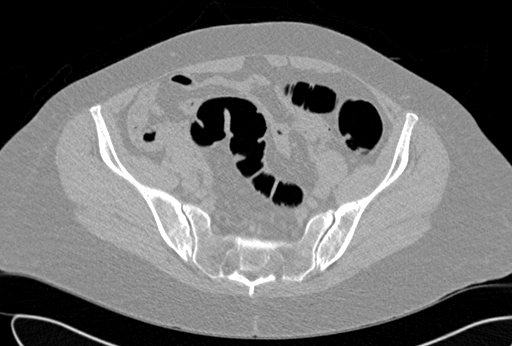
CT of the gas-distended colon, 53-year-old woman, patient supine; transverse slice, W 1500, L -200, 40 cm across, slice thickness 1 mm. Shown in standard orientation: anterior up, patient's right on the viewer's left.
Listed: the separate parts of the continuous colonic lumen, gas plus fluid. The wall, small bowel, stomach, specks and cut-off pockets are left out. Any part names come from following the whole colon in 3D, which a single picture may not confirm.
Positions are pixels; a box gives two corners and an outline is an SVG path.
Height: about 7 cm below the iliac crests. 5 separate pieces of colon lumen.
Sigmoid colon, near the midline, at outline M229 97L250 102L264 120L265 130L256 139L258 143L264 142L259 161L261 166L250 175L243 174L237 166L246 156L231 150L234 134L230 128L231 114L225 106L222 111V138L202 145L191 134L193 123L204 127L203 121L197 116L203 103Z: 2.5 cm wide, gas only. Sigmoid colon, near the midline, at x1=253 y1=174 x2=273 y2=195: 1.2 cm wide, filled with gas. Sigmoid colon, near the midline, at x1=273 y1=182 x2=301 y2=204: 1.5 cm wide, gas-filled, no fluid. Transverse colon, on the patient's left, at x1=292 y1=82 x2=335 y2=112: 2.0 cm wide, gas only. Sigmoid-descending junction, on the patient's left, at x1=339 y1=101 x2=381 y2=149: 2.7 cm wide, no fluid.
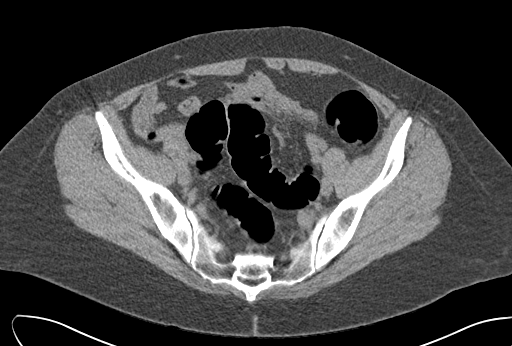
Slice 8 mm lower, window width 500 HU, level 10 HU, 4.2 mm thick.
Colon lumen: 4 pieces.
Sigmoid colon, on the patient's right, at outline M214 101L219 102L223 107L226 133L223 138L219 137L213 142V146H220V149L217 152V158L205 166L201 164L206 165L207 160L201 152L192 146L187 138L186 131L190 119L196 114L199 115L203 107Z: 2.5 cm wide, no fluid. Sigmoid colon, near the midline, at outline M227 186L244 191L247 194V200H254L269 212L272 228L268 235L264 237L252 233L243 225L239 217L229 211L220 201L221 192Z: 2.1 cm wide, gas only. Sigmoid colon, near the midline, at outline M230 106L246 107L260 117L262 129L253 137L258 139L264 135L268 139V151L258 156L260 160L268 157L267 173L270 175L276 170L288 187L297 183L301 175L316 180L318 187L313 198L305 194L303 205H279L251 189L248 179L240 176L232 164L234 157L228 146L233 118L229 116Z: 2.2 cm wide, no fluid. Sigmoid colon near the descending colon, on the patient's left, at x1=329 y1=92 x2=375 y2=140: 2.7 cm wide, gas-filled, no fluid.
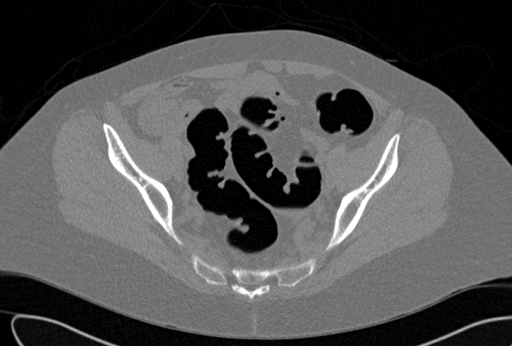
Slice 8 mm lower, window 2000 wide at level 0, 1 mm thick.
The open lumen of the colon shows in 4 places.
Sigmoid colon, near the midline, at outline M206 109H216L227 125L225 131L220 130L214 137L224 142L227 155L223 167L209 170L206 176L222 177L216 184L220 189L227 180L235 181L250 199L270 212L276 237L261 249L249 251L232 244L230 233L236 230L245 234L249 225L243 223L242 216L229 217L205 209L198 200L199 191L189 183V162L196 152L187 129Z: 2.4 cm wide, gas only. Sigmoid colon, near the midline, at outline M242 127L247 129L249 136L256 135L265 144V148L253 156L257 159L269 154L272 165L265 176L269 178L275 168L282 173L286 181L281 187L285 194L290 193L291 184L297 185L300 181L297 168L318 169L319 192L311 202L304 206H276L250 188L237 171L231 150L232 135Z: 2.0 cm wide, gas-filled, no fluid. Sigmoid colon, near the midline, at x1=241 y1=98 x2=276 y2=124: 1.8 cm wide, gas-filled, no fluid. Sigmoid colon, on the patient's left, at x1=317 y1=89 x2=372 y2=134: 2.6 cm wide, gas only.